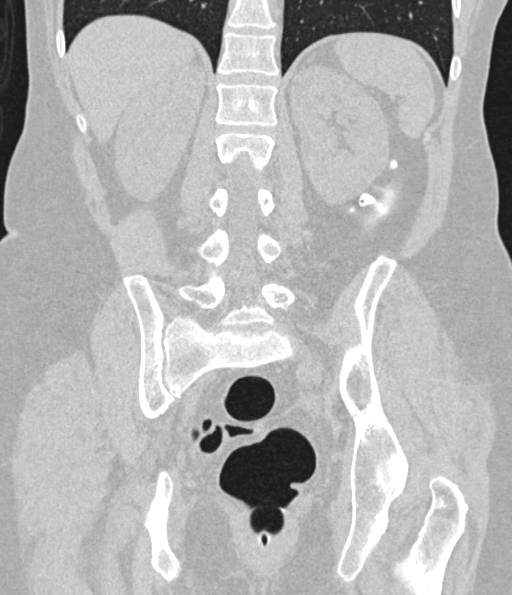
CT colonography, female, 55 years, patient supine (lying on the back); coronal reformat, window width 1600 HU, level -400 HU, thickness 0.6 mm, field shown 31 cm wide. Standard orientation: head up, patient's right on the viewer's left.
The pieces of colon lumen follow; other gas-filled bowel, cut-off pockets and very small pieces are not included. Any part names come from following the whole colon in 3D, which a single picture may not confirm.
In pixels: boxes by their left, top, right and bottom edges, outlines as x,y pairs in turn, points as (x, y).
The open lumen of the colon shows in 2 places.
| Part | Side | Place | Width | Content |
| --- | --- | --- | --- | --- |
| rectum | near the midline | outline (281,428,304,437,314,454,314,468,305,480,289,483,289,488,297,493,286,505,277,507,282,519,280,528,272,532,263,527,257,531,252,524,257,507,226,492,220,475,231,453,261,443,269,433) | 3.7 cm | gas only |
| upper rectum or lowest sigmoid colon | near the midline | (l=225, t=377, r=273, b=419) | 2.6 cm | filled with gas |